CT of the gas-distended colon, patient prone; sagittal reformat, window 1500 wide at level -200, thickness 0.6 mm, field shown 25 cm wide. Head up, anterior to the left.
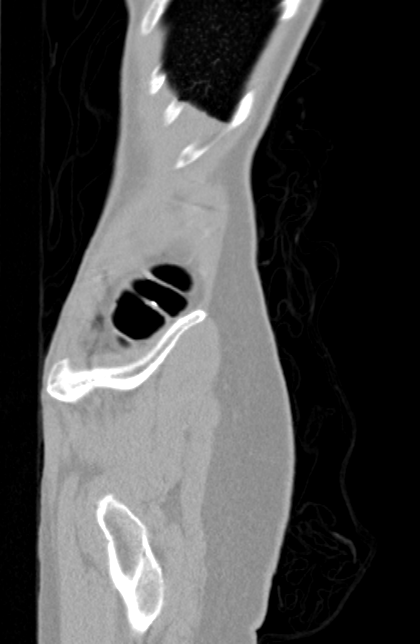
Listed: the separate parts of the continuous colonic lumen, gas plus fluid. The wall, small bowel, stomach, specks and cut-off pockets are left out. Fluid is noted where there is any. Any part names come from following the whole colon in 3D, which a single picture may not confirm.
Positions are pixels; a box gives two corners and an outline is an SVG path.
The plane lies 11 cm right of the midline. The open lumen of the colon shows in 3 places.
1. Cecum: outline M125 291L135 294L146 306H149L163 318L162 324L147 337L133 339L124 334L114 324L113 316L118 305L117 301Z; 2.1 cm wide.
2. Cecum near the ascending colon: outline M145 279H149L164 288L171 289L182 296L186 303L184 307L181 308L175 315H171L160 307L155 300H151L150 298L140 295L135 290L134 283L135 281H144Z; 1.2 cm wide.
3. Cecum-ascending junction: outline M166 264L168 266H176L177 268L182 269L187 274L190 283L186 290H181L180 288L175 287L171 283L165 282L161 278L156 277L154 275L152 272L154 268H157L158 266H165Z; 1.1 cm wide.